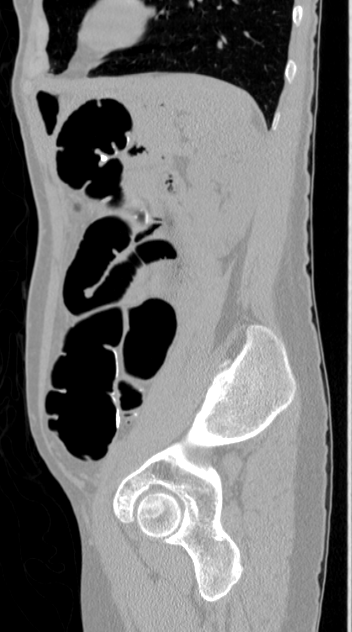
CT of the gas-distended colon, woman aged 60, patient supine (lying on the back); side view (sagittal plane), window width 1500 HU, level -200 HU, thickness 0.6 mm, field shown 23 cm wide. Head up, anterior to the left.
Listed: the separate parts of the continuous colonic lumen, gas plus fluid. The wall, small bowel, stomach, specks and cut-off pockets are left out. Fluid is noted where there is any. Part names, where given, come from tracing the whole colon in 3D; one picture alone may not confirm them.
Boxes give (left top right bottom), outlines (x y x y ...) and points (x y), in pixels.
The plane lies 6 cm left of the midline. 4 separate pieces of colon lumen.
Transverse colon at (46 309 121 459): 3.8 cm wide, a little fluid, tagged (1250 HU), up to 3 mm deep, fluid at (115 412 119 426). Left colic (splenic) flexure running into the transverse colon at (57 99 131 203): 2.8 cm wide, gas-filled; some tagged residue lies along the wall. Sigmoid colon at (119 381 141 409): 1.2 cm wide. Sigmoid colon near the descending colon at (124 299 175 378): 3.0 cm wide.